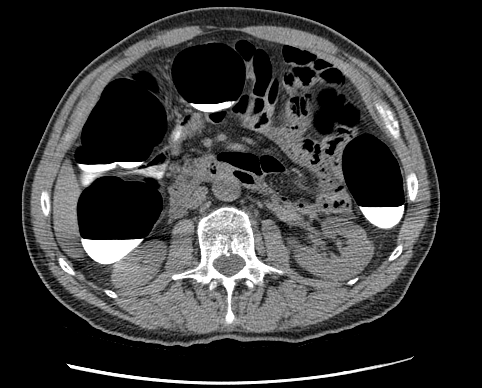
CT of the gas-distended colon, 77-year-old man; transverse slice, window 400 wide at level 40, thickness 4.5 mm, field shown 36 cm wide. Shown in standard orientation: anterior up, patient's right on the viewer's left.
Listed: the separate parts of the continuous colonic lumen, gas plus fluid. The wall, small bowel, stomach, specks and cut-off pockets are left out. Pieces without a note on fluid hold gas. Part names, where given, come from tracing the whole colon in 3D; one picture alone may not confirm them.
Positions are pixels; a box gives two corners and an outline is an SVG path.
Patient supine (lying on the back): fluid settles along the back wall.
Level: about 6 cm above the iliac crests. 4 separate pieces of colon lumen.
Right colic (hepatic) flexure, on the patient's right, at x1=78 y1=80 x2=164 y2=170: 4.3 cm wide, 5% of it is fluid, tagged (1020 HU), up to 7 mm deep, fluid at x1=80 y1=161 x2=141 y2=170. Ascending colon near the right colic (hepatic) flexure, on the patient's right, at x1=78 y1=177 x2=161 y2=263: 4.8 cm wide, fluid fills about 20%, tagged bright, near 1150 HU, up to 21 mm deep, fluid at x1=83 y1=236 x2=142 y2=263. Transverse colon, near the midline, at x1=174 y1=44 x2=243 y2=110: 4.4 cm wide, about 10% fluid, tagged (1210 HU), up to 9 mm deep, fluid at x1=191 y1=99 x2=233 y2=110. Descending colon, on the patient's left, at x1=343 y1=136 x2=403 y2=227: 4.0 cm wide, 20% of it is fluid, contrast-tagged, about 1120 HU, up to 19 mm deep, fluid at x1=360 y1=203 x2=403 y2=227.